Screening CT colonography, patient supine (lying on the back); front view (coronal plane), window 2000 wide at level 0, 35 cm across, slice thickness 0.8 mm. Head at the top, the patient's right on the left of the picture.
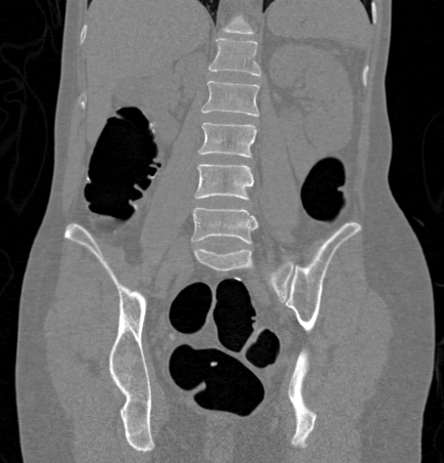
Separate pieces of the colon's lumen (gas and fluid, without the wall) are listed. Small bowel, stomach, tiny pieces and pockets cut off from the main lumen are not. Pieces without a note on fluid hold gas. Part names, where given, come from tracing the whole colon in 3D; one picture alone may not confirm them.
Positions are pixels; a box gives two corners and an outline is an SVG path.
The open lumen of the colon shows in 6 places.
1. Hepatic flexure running into the ascending colon, on the patient's right: x1=85 y1=108 x2=156 y2=219; 4.4 cm wide; gas, with bright residue at its wall.
2. Sigmoid colon, on the patient's right: x1=170 y1=283 x2=211 y2=332; 2.8 cm wide.
3. Rectum, near the midline: outline M182 345L195 350L216 349L233 357L260 382L263 389L261 401L245 415L201 406L195 395L206 388L205 380L187 389L177 384L170 372L171 356Z; 3.8 cm wide.
4. Sigmoid colon, near the midline: x1=213 y1=280 x2=255 y2=351; 2.9 cm wide.
5. Sigmoid colon, on the patient's left: x1=246 y1=330 x2=278 y2=367; 1.9 cm wide.
6. Descending colon, on the patient's left: x1=301 y1=158 x2=344 y2=219; 2.9 cm wide.